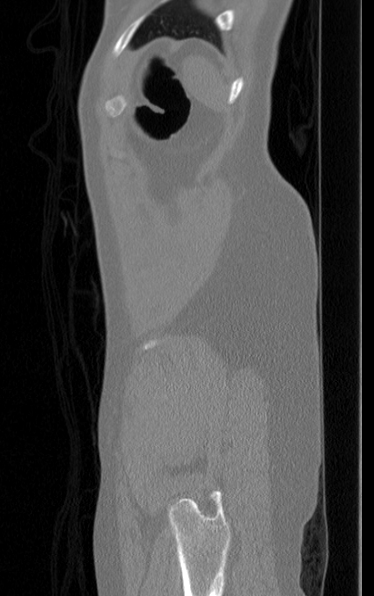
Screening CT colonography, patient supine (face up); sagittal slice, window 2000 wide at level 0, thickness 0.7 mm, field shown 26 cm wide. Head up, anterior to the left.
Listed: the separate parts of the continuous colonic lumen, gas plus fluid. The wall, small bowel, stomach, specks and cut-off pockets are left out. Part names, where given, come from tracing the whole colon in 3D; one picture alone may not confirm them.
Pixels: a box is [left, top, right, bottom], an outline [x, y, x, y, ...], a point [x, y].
The plane lies 12 cm left of the midline. The open lumen of the colon shows in one place.
| Part | Place | Width | Content |
| --- | --- | --- | --- |
| descending colon running into the left colic (splenic) flexure | outline [154, 60, 159, 60, 162, 66, 173, 73, 171, 79, 178, 81, 189, 102, 185, 121, 165, 138, 156, 138, 145, 130, 136, 115, 137, 108, 143, 106, 157, 114, 165, 113, 164, 108, 152, 103, 145, 95, 145, 84, 151, 74] | 2.1 cm | filled with gas |